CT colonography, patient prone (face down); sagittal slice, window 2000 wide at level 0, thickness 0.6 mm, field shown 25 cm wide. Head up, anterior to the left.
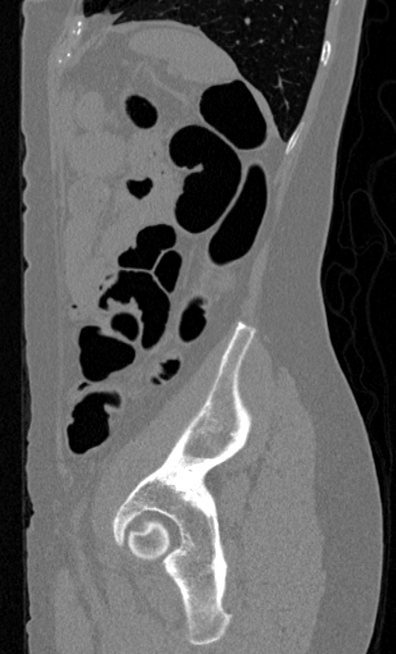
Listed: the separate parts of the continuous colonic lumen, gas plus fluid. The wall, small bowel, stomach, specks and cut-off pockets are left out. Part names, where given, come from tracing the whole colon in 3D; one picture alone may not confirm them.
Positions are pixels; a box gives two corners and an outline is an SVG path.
The plane lies 8 cm left of the midline. Colon lumen: 8 pieces.
Sigmoid colon near the descending colon at outline M94 393L117 397L115 398L117 399L116 405L105 401L102 404L103 410L108 415L106 417L107 435L95 446L89 447L83 452H75L70 447L68 434V427L75 420L72 415L73 411L87 395Z: 2.2 cm wide, filled with gas. Transverse colon at x1=79 y1=326 x2=134 y2=380: 2.4 cm wide, filled with gas. Transverse colon at x1=112 y1=314 x2=137 y2=339: 1.1 cm wide, gas-filled, no fluid. Transverse colon near the splenic flexure at x1=127 y1=96 x2=156 y2=127: 1.4 cm wide, filled with gas. Transverse colon at x1=170 y1=125 x2=240 y2=232: 2.9 cm wide, no fluid. Descending colon near the sigmoid colon at x1=180 y1=301 x2=205 y2=339: 1.4 cm wide, gas only. Descending colon at x1=200 y1=81 x2=265 y2=147: 3.1 cm wide, gas only. Descending colon at outline M252 166H258L264 178L265 205L260 222L251 245L244 254L224 263H217L210 254V243L236 204Z: 2.2 cm wide, filled with gas.